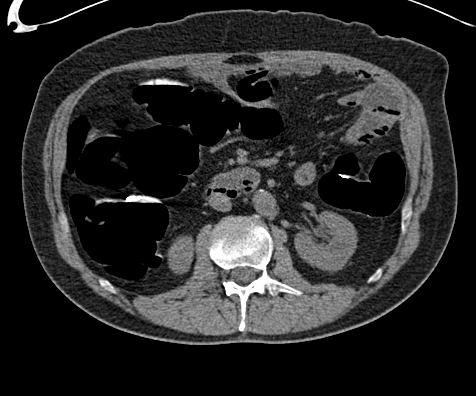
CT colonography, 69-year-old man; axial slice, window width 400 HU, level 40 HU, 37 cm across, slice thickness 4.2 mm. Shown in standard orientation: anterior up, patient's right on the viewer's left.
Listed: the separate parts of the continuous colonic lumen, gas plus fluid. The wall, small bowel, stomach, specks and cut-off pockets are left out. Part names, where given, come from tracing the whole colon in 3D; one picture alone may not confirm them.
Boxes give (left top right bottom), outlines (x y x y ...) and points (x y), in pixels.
The fluid lies against the front wall of the bowel, so the patient is prone (face down).
The slice lies about 7 cm above the top of the iliac crests. 9 separate pieces of colon lumen.
1. Loop of colon, on the patient's right: (68 127 82 166); 1.0 cm wide; gas-filled, no fluid.
2. Loop of colon, on the patient's right: outline (77 199 91 201 91 204 82 217 82 219 76 223 72 213 71 204 73 201); 1.2 cm wide; gas-filled, no fluid.
3. Loop of colon, on the patient's right: outline (99 139 112 139 115 141 105 146 111 150 111 154 104 161 117 170 126 173 128 176 127 181 121 186 114 187 89 182 78 176 77 170 87 149); 2.1 cm wide; filled with gas.
4. Loop of colon, on the patient's right: (79 196 167 266); 3.9 cm wide; fluid fills about 5%, tagged (280 HU), up to 7 mm deep, fluid at (123 196 153 204).
5. Loop of colon, on the patient's right: (111 268 144 277); 0.7 cm wide; gas-filled, no fluid.
6. Loop of colon, on the patient's right: (128 126 197 196); 3.9 cm wide; no fluid.
7. Loop of colon, on the patient's right: outline (152 80 177 82 189 94 197 91 219 97 221 104 228 103 242 111 272 112 276 127 271 134 252 136 243 130 238 118 233 126 225 127 215 142 201 143 189 121 172 123 156 119 150 111 151 103 138 98 140 88); 3.1 cm wide; fluid fills about 5%, contrast-tagged, about 240 HU, up to 5 mm deep, fluid at (145 80 180 86).
8. Loop of colon, on the patient's left: outline (384 155 395 155 403 167 402 193 392 210 385 214 370 214 349 206 336 205 322 197 320 184 331 173 356 184 372 185 371 172); 2.5 cm wide; no fluid.
9. Loop of colon, on the patient's left: (337 159 355 173); 1.1 cm wide; gas-filled, no fluid.